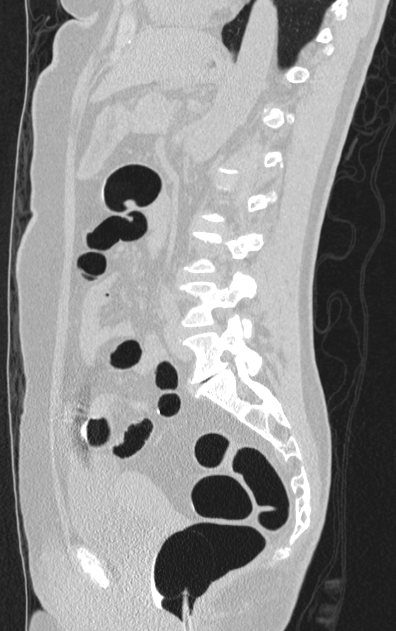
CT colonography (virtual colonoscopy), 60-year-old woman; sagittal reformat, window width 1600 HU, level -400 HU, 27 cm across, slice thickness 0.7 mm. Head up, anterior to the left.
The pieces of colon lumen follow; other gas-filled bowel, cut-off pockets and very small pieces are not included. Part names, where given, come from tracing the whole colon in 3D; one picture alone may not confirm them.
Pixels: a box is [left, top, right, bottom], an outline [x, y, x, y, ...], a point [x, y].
The fluid lies against the front wall of the bowel, so the patient is prone (face down).
The plane lies 2 cm left of the midline. Colon lumen: 6 pieces.
1. Cecum: [81, 419, 108, 445]; 1.6 cm wide; 20% of it is fluid, tagged (500 HU), up to 5 mm deep, fluid at [81, 422, 88, 439].
2. Transverse colon: [105, 164, 160, 210]; 2.3 cm wide; gas-filled, no fluid.
3. Rectum: outline [197, 524, 251, 527, 261, 535, 264, 545, 244, 565, 210, 580, 194, 598, 192, 608, 185, 586, 180, 591, 181, 620, 163, 606, 157, 606, 151, 581, 155, 579, 156, 561, 166, 540]; 4.0 cm wide; under 5% fluid, tagged bright, near 820 HU, up to 10 mm deep, fluid at [151, 581, 164, 607].
4. Sigmoid colon: [192, 476, 251, 518]; 2.9 cm wide; gas-filled, no fluid.
5. Sigmoid colon: [195, 434, 227, 467]; 2.0 cm wide; gas-filled, no fluid.
6. Rectum near the sigmoid colon: outline [244, 448, 257, 450, 265, 458, 285, 491, 288, 503, 287, 516, 275, 529, 269, 529, 260, 523, 259, 516, 262, 512, 275, 511, 276, 507, 270, 504, 258, 504, 244, 476, 233, 468, 234, 458, 239, 450]; 2.0 cm wide; no fluid.